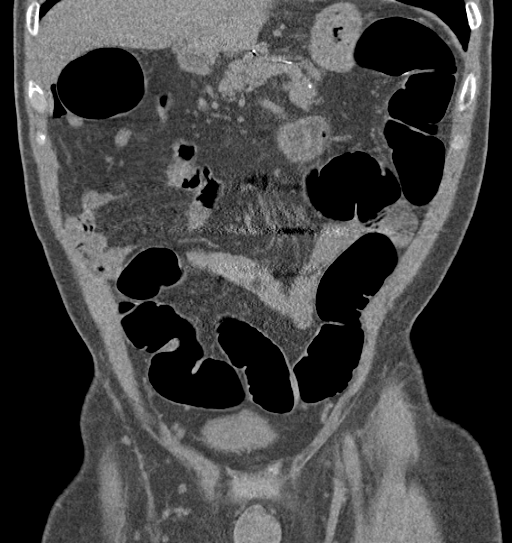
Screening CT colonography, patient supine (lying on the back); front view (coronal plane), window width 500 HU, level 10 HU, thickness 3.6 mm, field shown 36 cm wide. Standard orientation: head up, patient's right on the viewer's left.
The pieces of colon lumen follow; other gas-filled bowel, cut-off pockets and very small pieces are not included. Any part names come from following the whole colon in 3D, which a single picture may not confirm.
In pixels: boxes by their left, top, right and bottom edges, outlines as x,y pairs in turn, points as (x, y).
Colon lumen: 11 pieces.
| Part | Side | Place | Width | Content |
| --- | --- | --- | --- | --- |
| right colic (hepatic) flexure | on the patient's right | (l=59, t=49, r=141, b=117) | 4.6 cm | gas-filled, no fluid |
| sigmoid colon | on the patient's right | (l=118, t=249, r=178, b=297) | 2.5 cm | no fluid |
| sigmoid colon | on the patient's right | outline (150,302,157,309,169,307,189,326,200,351,189,369,191,376,209,359,232,369,241,393,237,402,206,406,177,401,158,391,150,378,153,358,177,351,182,339,175,334,149,350,149,343,135,345,123,322) | 3.0 cm | filled with gas |
| transverse colon | on the patient's right | (l=168, t=163, r=196, b=176) | 1.0 cm | filled with fluid, untagged (40 HU) |
| sigmoid colon | near the midline | outline (228,321,246,324,278,349,291,393,289,410,269,410,254,400,246,371,248,366,234,364,219,339,224,329,220,328) | 2.8 cm | gas-filled, no fluid |
| sigmoid colon near the descending colon | on the patient's left | (l=294, t=325, r=361, b=401) | 3.3 cm | no fluid |
| transverse colon | on the patient's left | (l=309, t=153, r=398, b=219) | 3.4 cm | almost all gas |
| junction of the sigmoid and descending colon | on the patient's left | outline (369,234,379,234,390,243,394,252,391,269,373,294,360,294,367,301,361,308,354,307,358,324,323,319,317,308,321,280,344,252) | 3.4 cm | gas only |
| splenic flexure | on the patient's left | (l=357, t=18, r=454, b=74) | 3.9 cm | filled with gas |
| descending colon | on the patient's left | outline (391,121,425,138,434,138,443,147,436,189,426,201,416,202,405,194,401,175,394,161,395,148,389,144,386,135,386,128) | 3.3 cm | filled with gas |
| descending colon near the splenic flexure | on the patient's left | outline (417,74,449,75,453,79,442,116,438,120,424,122,425,126,434,127,432,133,392,116,389,110,393,96,398,91,405,91,410,77) | 3.0 cm | gas-filled, no fluid |